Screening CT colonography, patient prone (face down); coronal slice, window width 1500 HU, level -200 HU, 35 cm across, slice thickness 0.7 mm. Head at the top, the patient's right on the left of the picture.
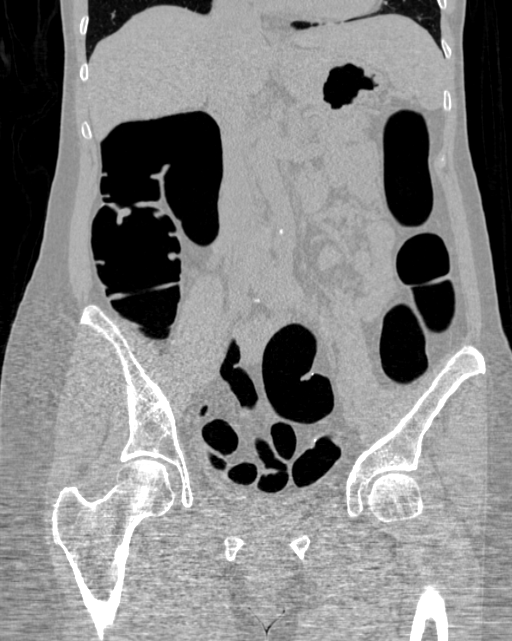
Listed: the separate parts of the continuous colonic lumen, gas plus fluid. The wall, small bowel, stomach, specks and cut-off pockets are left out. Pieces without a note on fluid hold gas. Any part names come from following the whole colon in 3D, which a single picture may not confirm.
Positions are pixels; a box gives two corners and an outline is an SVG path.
7 separate pieces of colon lumen.
1. Stretch from the transverse colon to the cecum-ascending junction, on the patient's right: x1=92 y1=111 x2=221 y2=338; 4.3 cm wide.
2. Transverse colon, near the midline: x1=263 y1=325 x2=332 y2=423; 3.2 cm wide.
3. Sigmoid colon, on the patient's left: outline M321 438H327L338 447L339 456L314 481L303 485L296 484L292 472L294 463L307 450L314 449L317 441Z; 1.9 cm wide.
4. Sigmoid-descending junction, on the patient's left: x1=380 y1=305 x2=426 y2=381; 3.0 cm wide.
5. Left colic (splenic) flexure running into the transverse colon, on the patient's left: x1=384 y1=111 x2=432 y2=224; 3.1 cm wide.
6. Transverse colon, on the patient's left: x1=397 y1=234 x2=448 y2=283; 3.1 cm wide.
7. Transverse colon, on the patient's left: x1=413 y1=281 x2=453 y2=331; 2.4 cm wide.